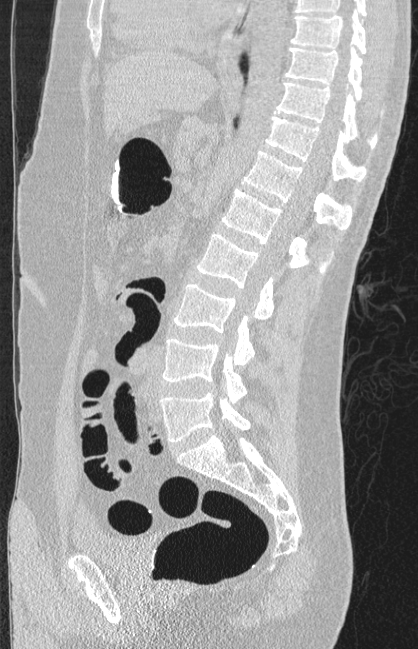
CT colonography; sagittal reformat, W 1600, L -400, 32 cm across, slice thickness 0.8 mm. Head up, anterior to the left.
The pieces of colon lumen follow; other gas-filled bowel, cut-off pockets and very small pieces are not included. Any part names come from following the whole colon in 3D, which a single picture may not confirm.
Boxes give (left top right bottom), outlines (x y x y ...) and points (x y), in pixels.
The fluid lies against the anterior wall of the bowel, so the patient is prone (lying on the front).
The plane lies in the midline. The open lumen of the colon shows in 4 places.
1. Colonic loop: (108 500 151 534); 2.4 cm wide; filled with gas.
2. Colonic loop: (111 138 171 213); 3.8 cm wide; about 10% fluid, tagged bright, near 1030 HU, up to 10 mm deep, fluid at (111 162 123 211).
3. Rectum: outline (209 491 234 497 261 520 267 531 265 549 249 568 215 583 201 584 183 577 153 578 156 552 165 537 204 522 226 529 231 526 229 519 202 510); 4.5 cm wide; gas, with bright residue at its wall.
4. Colonic loop: (159 477 197 517); 2.9 cm wide; gas only.